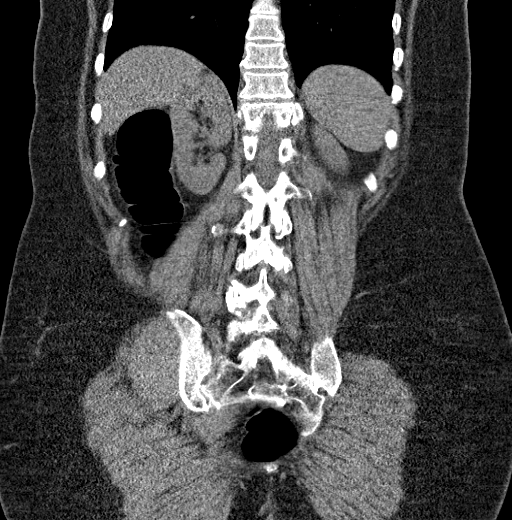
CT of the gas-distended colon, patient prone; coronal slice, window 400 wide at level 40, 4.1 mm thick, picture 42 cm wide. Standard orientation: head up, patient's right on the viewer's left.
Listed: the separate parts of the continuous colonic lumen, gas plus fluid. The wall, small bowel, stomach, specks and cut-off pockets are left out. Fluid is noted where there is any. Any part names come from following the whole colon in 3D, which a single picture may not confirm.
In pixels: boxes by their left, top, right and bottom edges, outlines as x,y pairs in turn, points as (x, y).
Colon lumen: 4 pieces.
Colon, on the patient's right, at (l=115, t=112, r=181, b=223): 4.2 cm wide. Colon, on the patient's right, at (l=145, t=225, r=173, b=232): 0.6 cm wide. Colon, on the patient's right, at (l=146, t=236, r=168, b=250): 1.0 cm wide. Colon, near the midline, at (l=245, t=413, r=293, b=457): 3.3 cm wide.